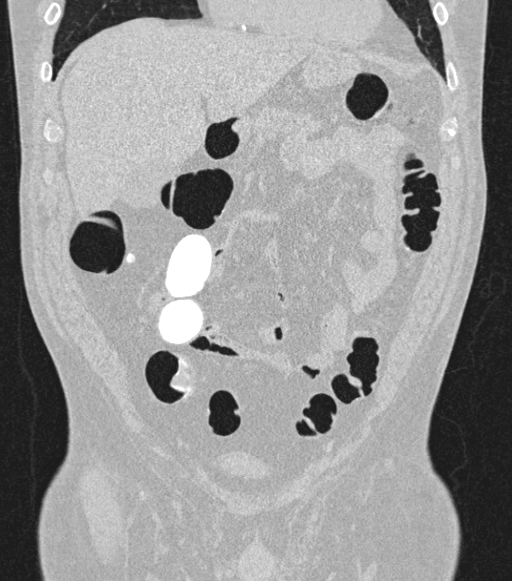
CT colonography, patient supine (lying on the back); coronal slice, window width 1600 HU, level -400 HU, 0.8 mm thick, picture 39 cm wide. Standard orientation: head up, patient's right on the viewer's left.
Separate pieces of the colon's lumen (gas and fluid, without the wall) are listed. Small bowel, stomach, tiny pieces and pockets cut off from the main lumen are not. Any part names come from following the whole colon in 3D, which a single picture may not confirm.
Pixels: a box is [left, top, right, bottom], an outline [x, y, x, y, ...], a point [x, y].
The open lumen of the colon shows in 14 places.
1. Ascending colon, on the patient's right: [70, 211, 124, 272]; 3.5 cm wide; filled with gas.
2. Sigmoid colon, on the patient's right: outline [160, 351, 173, 355, 177, 361, 176, 371, 171, 376, 168, 385, 173, 390, 182, 394, 170, 402, 157, 397, 149, 385, 146, 376, 148, 361, 153, 355]; 2.1 cm wide; gas-filled; some tagged residue lies along the wall.
3. Cecum, on the patient's right: [159, 299, 202, 343]; 3.0 cm wide; fluid-filled, almost no gas, contrast-tagged, about 870 HU.
4. Hepatic flexure, on the patient's right: [162, 183, 170, 207]; 0.6 cm wide; no fluid.
5. Cecum, on the patient's right: [166, 235, 210, 295]; 3.0 cm wide; filled with fluid, contrast-tagged, about 900 HU.
6. Transverse colon running into the hepatic flexure, on the patient's right: [173, 169, 232, 228]; 3.5 cm wide; no fluid.
7. Sigmoid colon, near the midline: [209, 391, 239, 435]; 1.9 cm wide; gas only.
8. Sigmoid colon, on the patient's left: [296, 420, 314, 434]; 0.8 cm wide; gas-filled, no fluid.
9. Sigmoid colon, on the patient's left: outline [318, 394, 329, 396, 335, 404, 335, 412, 334, 413, 331, 411, 329, 413, 331, 419, 329, 428, 324, 432, 318, 431, 315, 423, 303, 412, 304, 409, 308, 409, 311, 406, 311, 399]; 1.7 cm wide; no fluid.
10. Sigmoid colon, on the patient's left: outline [338, 375, 343, 375, 346, 377, 349, 384, 357, 389, 359, 395, 349, 402, 341, 400, 333, 389, 332, 382, 334, 378]; 1.4 cm wide; gas only.
11. Splenic flexure, on the patient's left: [347, 74, 387, 119]; 2.6 cm wide; filled with gas.
12. Sigmoid-descending junction, on the patient's left: outline [361, 337, 372, 338, 377, 346, 375, 354, 378, 359, 374, 369, 375, 379, 370, 383, 369, 387, 371, 390, 367, 394, 364, 393, 361, 379, 352, 375, 351, 365, 347, 358, 349, 354, 354, 351, 354, 341, 356, 338]; 2.0 cm wide; gas only.
13. Descending colon, on the patient's left: [402, 171, 439, 250]; 1.8 cm wide; gas only.
14. Descending colon, on the patient's left: [405, 160, 421, 168]; 0.6 cm wide; filled with gas.